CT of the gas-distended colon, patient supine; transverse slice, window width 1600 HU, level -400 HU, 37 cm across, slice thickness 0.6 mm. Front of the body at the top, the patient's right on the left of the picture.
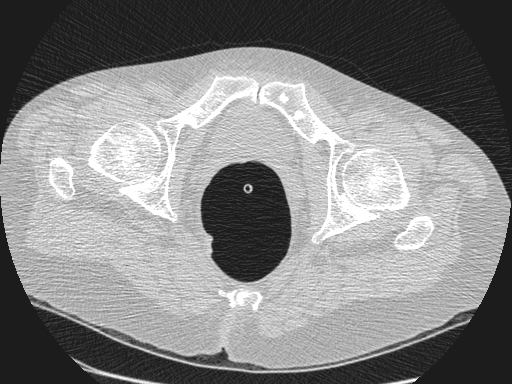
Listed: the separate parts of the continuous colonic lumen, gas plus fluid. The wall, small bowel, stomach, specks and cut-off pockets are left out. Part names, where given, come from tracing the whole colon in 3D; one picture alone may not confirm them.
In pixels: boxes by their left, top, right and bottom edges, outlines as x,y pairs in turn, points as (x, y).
Level: about 14 cm below the iliac crests. The open lumen of the colon shows in one place.
Rectum near the sigmoid colon, near the midline, at (l=201, t=162, r=290, b=281): 6.0 cm wide, filled with gas.